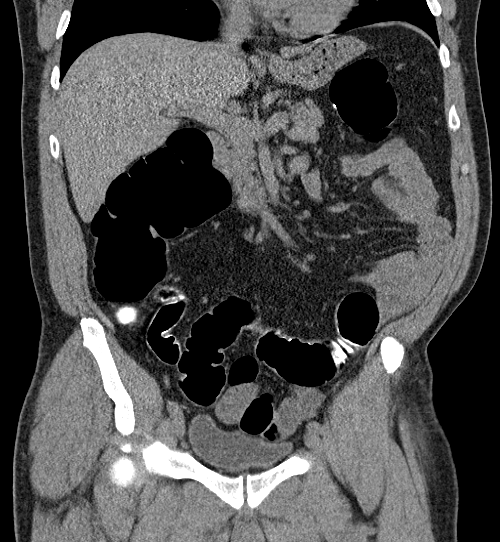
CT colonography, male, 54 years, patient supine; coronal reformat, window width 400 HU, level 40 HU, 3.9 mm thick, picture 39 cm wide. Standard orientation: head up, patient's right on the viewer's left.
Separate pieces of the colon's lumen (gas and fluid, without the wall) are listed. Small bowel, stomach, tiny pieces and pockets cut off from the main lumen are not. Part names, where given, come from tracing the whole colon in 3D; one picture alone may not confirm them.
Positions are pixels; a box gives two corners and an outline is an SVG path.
4 separate pieces of colon lumen.
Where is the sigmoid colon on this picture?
On the patient's right, outline M231 298L247 305L249 317L227 344L214 349L222 357L219 362L211 361L208 365L213 369L222 368L223 383L210 402H198L185 391L184 384L189 375L180 370L179 364L184 353L192 350L187 343L193 337L194 324L206 315L214 317L215 309Z, 2.6 cm wide, no fluid; sigmoid colon near the descending colon, on the patient's left, outline M352 294H364L372 299L376 325L363 343L350 344L349 349L342 347L345 360L339 367L331 366L333 373L328 378L311 384L291 381L264 358L260 359L259 344L270 334L287 342L294 339L310 346L317 344L325 350L324 343H339L343 339L353 342L341 333L339 320V309Z, 3.1 cm wide, about 10% fluid, contrast-tagged, about 420 HU, fluid at x1=326 y1=339 x2=358 y2=363.
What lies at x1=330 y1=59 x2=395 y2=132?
Descending colon running into the splenic flexure, 4.1 cm wide, filled with gas.
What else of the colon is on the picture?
Ascending colon near the cecum, on the patient's right, outline M185 129L197 130L207 138L211 148L209 167L227 183L229 202L196 224H183L182 230L172 236L161 235L148 222L146 229L151 238L164 245L156 253L163 262L160 277L141 297H106L95 275L100 266L95 260L100 238L94 234L93 221L102 208L111 220L117 219L118 214L108 205L107 194L122 174L131 179L130 171L141 160L148 165L149 156L166 149L181 166L186 165L169 143L170 137Z, 5.1 cm wide, gas-filled, no fluid.